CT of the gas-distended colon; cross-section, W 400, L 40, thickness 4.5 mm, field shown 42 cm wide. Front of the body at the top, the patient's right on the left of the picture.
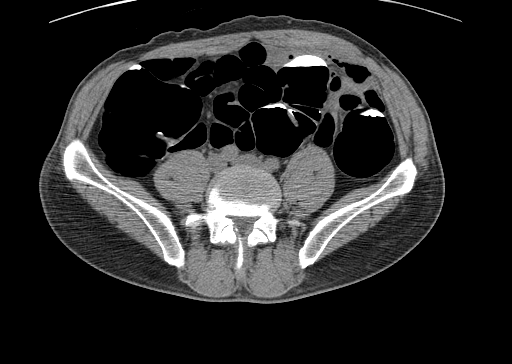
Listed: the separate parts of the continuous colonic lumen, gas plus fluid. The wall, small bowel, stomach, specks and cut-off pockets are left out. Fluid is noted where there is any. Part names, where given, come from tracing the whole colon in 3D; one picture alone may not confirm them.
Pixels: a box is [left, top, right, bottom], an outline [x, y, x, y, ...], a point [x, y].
Patient prone: fluid settles along the anterior wall.
Height: about 3 cm below the iliac crests. The open lumen of the colon shows in 7 places.
1. Cecum, on the patient's right: [99, 71, 200, 156]; 4.5 cm wide; gas, with bright residue at its wall.
2. Cecum near the ascending colon, on the patient's right: [111, 159, 149, 173]; 1.3 cm wide.
3. Sigmoid colon, on the patient's left: [252, 108, 301, 156]; 2.7 cm wide; gas, with bright residue at its wall.
4. Sigmoid colon, on the patient's left: [278, 56, 327, 106]; 3.0 cm wide; 20% of it is fluid, tagged bright, near 1100 HU, up to 10 mm deep, fluid at [285, 56, 325, 67].
5. Sigmoid colon, on the patient's left: [294, 113, 314, 134]; 0.9 cm wide.
6. Sigmoid colon, on the patient's left: [296, 107, 318, 119]; 0.6 cm wide.
7. Junction of the sigmoid and descending colon, on the patient's left: [334, 111, 393, 176]; 4.1 cm wide; fluid fills about 5%, tagged bright, near 960 HU, up to 7 mm deep, fluid at [362, 111, 381, 118].